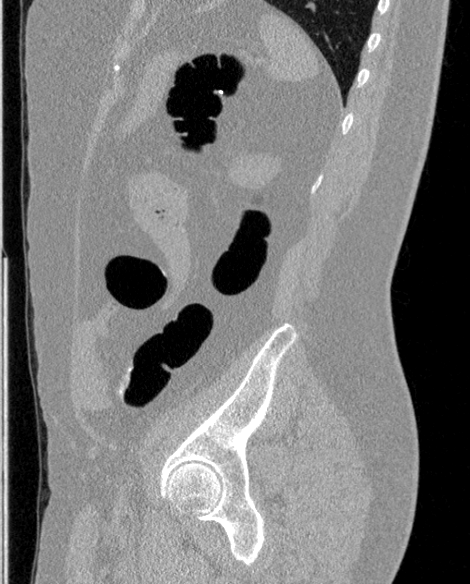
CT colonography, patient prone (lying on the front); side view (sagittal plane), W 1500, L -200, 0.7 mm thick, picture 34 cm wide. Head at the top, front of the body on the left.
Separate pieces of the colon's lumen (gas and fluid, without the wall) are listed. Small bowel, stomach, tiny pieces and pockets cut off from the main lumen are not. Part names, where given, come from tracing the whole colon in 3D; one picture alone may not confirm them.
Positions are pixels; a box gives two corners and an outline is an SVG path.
The plane lies 8 cm left of the midline. Colon lumen: 4 pieces.
| Part | Place | Width | Content |
| --- | --- | --- | --- |
| transverse colon | x1=105 y1=256 x2=166 y2=308 | 3.6 cm | gas only |
| sigmoid-descending junction | outline M194 304L206 308L212 321L198 348L179 366L171 367L165 362L159 364L169 377L151 399L138 405L121 400L119 390L123 384L131 383L134 357L141 346L156 334L163 333L185 307Z | 2.7 cm | under 5% fluid, up to 8 mm deep, fluid at x1=119 y1=384 x2=129 y2=400 |
| left colic (splenic) flexure running into the transverse colon | outline M207 54L216 58V67L220 70L222 56L233 58L241 68V74L232 93H225L221 88L212 90L221 105L216 116L211 114L206 118L214 123V137L212 142L199 144L196 149L183 144L186 143L182 137L189 133L177 131L174 122L184 118L172 116L167 102L171 88L176 85V73L187 63L195 69L193 60Z | 3.0 cm | gas only |
| descending colon | outline M249 210L259 211L268 222V233L262 238L265 242V258L256 277L246 288L235 293H223L214 283V268L221 256L229 250L246 211Z | 2.9 cm | filled with gas |